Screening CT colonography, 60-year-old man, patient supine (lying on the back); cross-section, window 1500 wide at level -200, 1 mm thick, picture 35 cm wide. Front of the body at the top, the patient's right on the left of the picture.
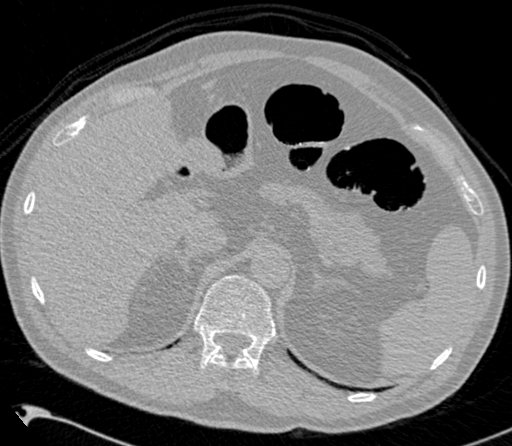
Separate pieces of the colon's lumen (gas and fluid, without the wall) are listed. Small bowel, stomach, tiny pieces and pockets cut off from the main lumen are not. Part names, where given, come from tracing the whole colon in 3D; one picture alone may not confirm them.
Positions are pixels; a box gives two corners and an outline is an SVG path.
Level: about 17 cm above the top of the iliac crests. Colon lumen: 3 pieces.
| Part | Side | Place | Width | Content |
| --- | --- | --- | --- | --- |
| transverse colon near the splenic flexure | on the patient's left | x1=265 y1=85 x2=343 y2=144 | 3.9 cm | gas only |
| splenic flexure | on the patient's left | x1=290 y1=148 x2=321 y2=169 | 1.3 cm | gas only |
| descending colon running into the splenic flexure | on the patient's left | outline M376 139L393 140L412 155L414 161L409 169H418L424 185L420 197L411 205L385 209L374 200L375 189L362 192L355 182L351 188L348 185L339 187L328 177L327 167L338 153Z | 3.6 cm | no fluid |